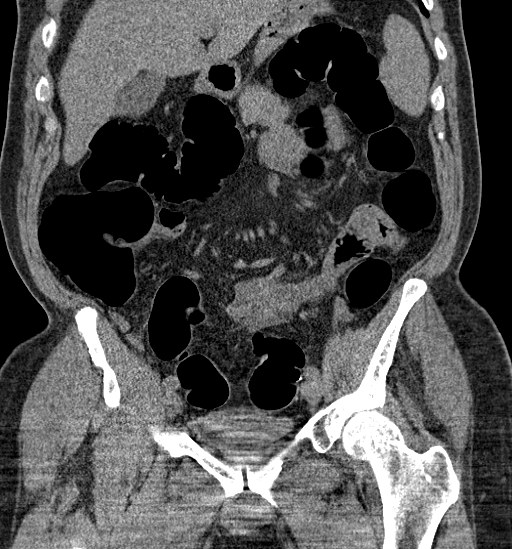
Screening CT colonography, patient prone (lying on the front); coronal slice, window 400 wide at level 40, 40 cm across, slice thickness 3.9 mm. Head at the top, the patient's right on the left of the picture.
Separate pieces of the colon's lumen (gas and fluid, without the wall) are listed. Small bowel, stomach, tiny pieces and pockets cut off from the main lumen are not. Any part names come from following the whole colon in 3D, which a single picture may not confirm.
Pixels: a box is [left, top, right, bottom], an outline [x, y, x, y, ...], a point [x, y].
Colon lumen: 11 pieces.
1. Cecum near the ascending colon, on the patient's right: outline [134, 188, 140, 189, 150, 201, 148, 227, 133, 239, 115, 237, 110, 230, 100, 234, 105, 246, 128, 250, 131, 255, 133, 287, 121, 303, 111, 304, 83, 289, 69, 270, 61, 268, 44, 252, 39, 231, 50, 222, 44, 220, 48, 209, 64, 199, 112, 195]; 4.4 cm wide; gas-filled, no fluid.
2. Transverse colon running into the hepatic flexure, on the patient's right: outline [198, 97, 223, 105, 242, 145, 240, 158, 232, 159, 236, 167, 218, 176, 211, 190, 167, 200, 165, 192, 157, 196, 155, 187, 149, 191, 142, 183, 147, 176, 142, 169, 134, 180, 115, 177, 92, 190, 84, 183, 82, 169, 95, 152, 90, 144, 111, 122, 118, 128, 142, 127, 142, 134, 151, 128, 165, 144, 159, 157, 172, 154, 171, 167, 182, 178, 184, 146, 198, 145, 183, 123, 199, 106, 187, 110]; 3.9 cm wide; gas-filled, no fluid.
3. Sigmoid colon, on the patient's right: outline [175, 278, 186, 279, 193, 285, 197, 301, 182, 305, 176, 310, 179, 319, 188, 330, 188, 339, 177, 352, 164, 357, 151, 342, 149, 325, 159, 291, 168, 281]; 2.8 cm wide; gas-filled, no fluid.
4. Sigmoid colon, on the patient's right: [178, 356, 227, 407]; 2.4 cm wide; gas only.
5. Sigmoid colon, near the midline: outline [257, 334, 262, 340, 270, 342, 286, 340, 295, 345, 303, 356, 302, 365, 294, 363, 290, 365, 298, 372, 297, 379, 283, 378, 294, 388, 294, 392, 288, 402, 278, 407, 259, 405, 254, 398, 258, 398, 260, 392, 257, 388, 250, 387, 256, 371, 269, 360, 270, 355, 268, 349, 262, 351, 255, 347, 253, 340]; 2.3 cm wide; no fluid.
6. Descending colon running into the left colic (splenic) flexure, on the patient's left: outline [322, 25, 338, 27, 338, 34, 344, 29, 355, 33, 365, 47, 361, 54, 374, 59, 376, 76, 371, 80, 380, 83, 391, 112, 386, 125, 366, 131, 338, 104, 339, 91, 329, 83, 334, 66, 332, 57, 318, 79, 307, 78, 298, 68, 291, 67, 304, 83, 299, 92, 285, 93, 276, 87, 270, 71, 272, 60, 290, 43, 298, 45, 303, 31]; 3.3 cm wide; gas-filled, no fluid.
7. Transverse colon, on the patient's left: [301, 114, 317, 124]; 0.8 cm wide; gas-filled, no fluid.
8. Transverse colon, on the patient's left: [305, 161, 317, 172]; 0.8 cm wide; gas-filled, no fluid.
9. Sigmoid-descending junction, on the patient's left: [347, 260, 389, 305]; 2.8 cm wide; gas-filled, no fluid.
10. Descending colon, on the patient's left: [369, 128, 413, 170]; 3.1 cm wide; gas-filled, no fluid.
11. Descending colon, on the patient's left: [383, 172, 433, 229]; 3.5 cm wide; gas only.